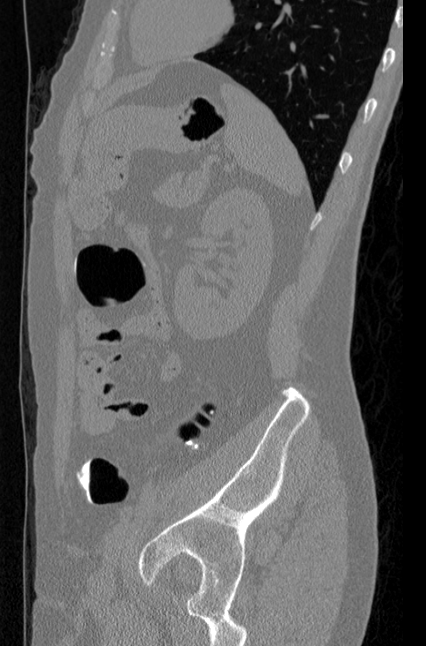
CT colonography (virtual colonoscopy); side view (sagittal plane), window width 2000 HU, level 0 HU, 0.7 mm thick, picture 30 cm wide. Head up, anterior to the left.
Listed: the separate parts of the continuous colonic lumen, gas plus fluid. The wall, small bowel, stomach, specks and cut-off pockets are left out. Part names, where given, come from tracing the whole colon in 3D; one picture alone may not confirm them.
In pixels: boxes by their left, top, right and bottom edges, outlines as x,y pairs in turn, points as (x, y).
The fluid lies against the anterior wall of the bowel, so the patient is prone (lying on the front).
The plane lies 7 cm left of the midline. Colon lumen: 3 pieces.
| Part | Place | Width | Content |
| --- | --- | --- | --- |
| colonic loop | (l=73, t=245, r=144, b=305) | 3.3 cm | under 5% fluid, tagged bright, near 420 HU, up to 3 mm deep, fluid at (l=73, t=260, r=77, b=275) |
| colonic loop | (l=78, t=459, r=127, b=503) | 2.5 cm | about 20% fluid, tagged (1100 HU), fluid at (l=78, t=459, r=94, b=503) |
| colonic loop | (l=180, t=425, r=197, b=440) | 0.8 cm | filled with gas |